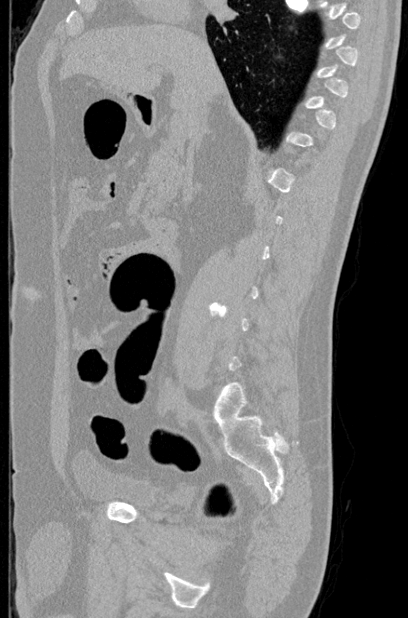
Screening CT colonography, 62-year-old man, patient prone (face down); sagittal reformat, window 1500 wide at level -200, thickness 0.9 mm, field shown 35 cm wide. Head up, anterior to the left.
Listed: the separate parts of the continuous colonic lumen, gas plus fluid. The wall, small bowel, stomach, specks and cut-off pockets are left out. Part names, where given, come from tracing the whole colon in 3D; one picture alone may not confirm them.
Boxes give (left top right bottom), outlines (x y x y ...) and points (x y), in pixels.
The plane lies 3 cm right of the midline. 6 separate pieces of colon lumen.
1. Colon: (78 350 106 382); 2.2 cm wide; gas only.
2. Colon: (84 100 125 158); 3.5 cm wide; gas only.
3. Colon: (91 416 127 458); 2.2 cm wide; gas only.
4. Colon: outline (141 253 158 257 168 265 174 288 162 312 150 368 137 376 145 384 142 397 130 402 118 389 117 352 132 331 158 310 149 307 145 298 134 309 121 310 112 300 110 289 117 268); 3.9 cm wide; gas-filled, no fluid.
5. Colon: (150 431 199 470); 2.4 cm wide; gas-filled, no fluid.
6. Rectum: (208 486 230 515); 1.8 cm wide; filled with gas.